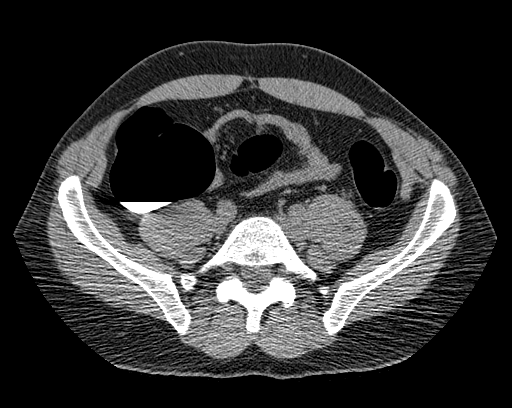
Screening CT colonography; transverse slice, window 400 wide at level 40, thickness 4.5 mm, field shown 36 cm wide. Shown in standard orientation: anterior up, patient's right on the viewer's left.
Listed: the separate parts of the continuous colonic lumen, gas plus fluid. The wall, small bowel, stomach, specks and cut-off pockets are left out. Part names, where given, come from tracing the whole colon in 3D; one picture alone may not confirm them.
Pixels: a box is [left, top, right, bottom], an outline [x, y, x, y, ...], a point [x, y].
Position: supine (lying on the back), as the fluid layers on the back side.
Level: about 3 cm below the top of the iliac crests. Colon lumen: 3 pieces.
| Part | Side | Place | Width | Content |
| --- | --- | --- | --- | --- |
| cecum | on the patient's right | [111, 109, 213, 212] | 4.6 cm | 5% of it is fluid, contrast-tagged, about 1310 HU, up to 10 mm deep, fluid at [120, 199, 174, 212] |
| sigmoid colon | near the midline | [239, 137, 279, 170] | 2.1 cm | gas only |
| junction of the sigmoid and descending colon | on the patient's left | outline [358, 143, 371, 147, 380, 158, 382, 164, 380, 177, 388, 172, 394, 176, 395, 186, 392, 197, 384, 205, 373, 205, 367, 202, 357, 185, 351, 152] | 2.1 cm | gas only |